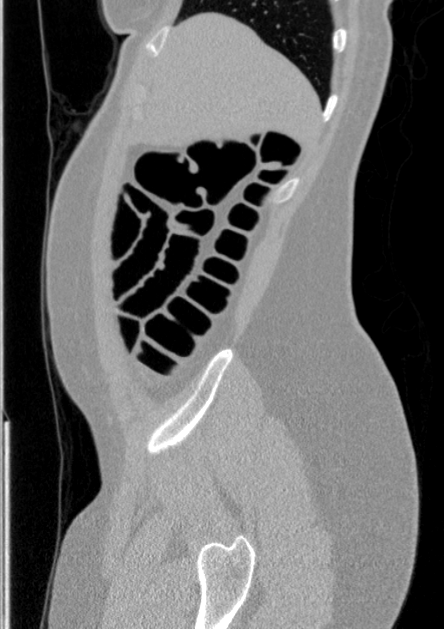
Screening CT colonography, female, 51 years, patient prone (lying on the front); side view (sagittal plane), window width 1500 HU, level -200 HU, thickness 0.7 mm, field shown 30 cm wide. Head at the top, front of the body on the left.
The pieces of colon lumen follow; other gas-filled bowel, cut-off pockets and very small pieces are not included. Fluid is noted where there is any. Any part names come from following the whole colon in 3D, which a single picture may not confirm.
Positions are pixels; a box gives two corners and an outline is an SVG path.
The plane lies 10 cm right of the midline. The open lumen of the colon shows in 10 places.
1. Transverse colon running into the hepatic flexure: outline M202 141L214 144L219 150L227 143L244 144L254 153L249 172L216 203H209L208 190L201 185L194 189L201 203L191 206L160 197L137 180L136 164L147 153L176 155L178 163L187 162L190 174H197L199 165L188 154V149Z; 2.7 cm wide.
2. Cecum near the ascending colon: outline M143 343L152 347L161 355L169 358L173 363L170 364L169 367L163 373L158 372L157 370L150 367L148 364L143 362L139 357L144 354V349L142 345Z; 1.1 cm wide.
3. Upper cecum or lowest ascending colon: outline M176 297L191 304L209 321V326L203 333L187 331L193 343L187 355H179L166 348L146 332V323L159 314L179 324L168 308Z; 1.8 cm wide.
4. Ascending colon: outline M199 277L211 280L213 283L222 286L228 291L224 297L225 305L219 311H210L188 295L187 290L189 286L192 283L200 282L201 280Z; 1.7 cm wide.
5. Ascending colon: x1=204 y1=258 x2=237 y2=282; 1.2 cm wide.
6. Ascending colon: x1=215 y1=230 x2=245 y2=259; 1.6 cm wide.
7. Ascending colon: x1=229 y1=204 x2=257 y2=229; 1.4 cm wide.
8. Ascending colon near the hepatic flexure: x1=244 y1=183 x2=267 y2=204; 1.2 cm wide.
9. Ascending colon near the hepatic flexure: x1=259 y1=170 x2=285 y2=182; 0.8 cm wide.
10. Hepatic flexure: x1=261 y1=133 x2=299 y2=164; 1.8 cm wide.